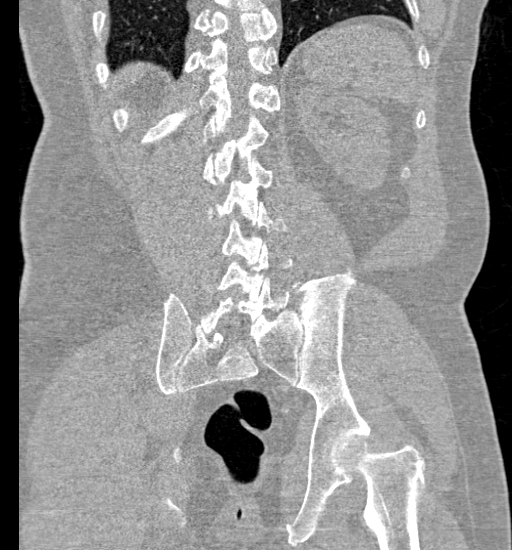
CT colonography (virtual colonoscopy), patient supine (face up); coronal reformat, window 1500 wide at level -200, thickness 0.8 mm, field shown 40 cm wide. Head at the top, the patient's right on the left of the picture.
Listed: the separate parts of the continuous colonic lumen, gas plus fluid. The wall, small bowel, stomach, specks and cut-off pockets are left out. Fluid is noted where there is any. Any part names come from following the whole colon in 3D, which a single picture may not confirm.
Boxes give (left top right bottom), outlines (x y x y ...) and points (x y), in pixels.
One piece of colon lumen.
| Part | Side | Place | Width |
| --- | --- | --- | --- |
| rectum | near the midline | outline (241 391 262 394 270 415 269 425 262 429 241 417 238 419 243 428 261 441 263 448 258 456 255 476 248 481 235 478 236 474 230 471 223 457 208 446 205 439 207 425 221 407 228 405 237 412 241 411 234 397) | 3.0 cm |